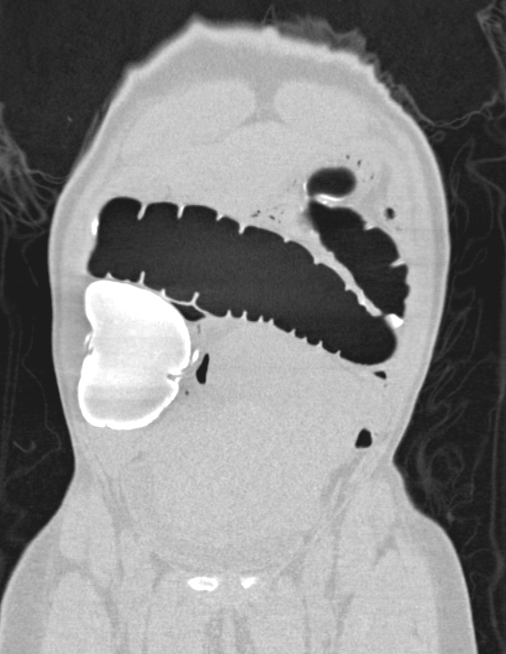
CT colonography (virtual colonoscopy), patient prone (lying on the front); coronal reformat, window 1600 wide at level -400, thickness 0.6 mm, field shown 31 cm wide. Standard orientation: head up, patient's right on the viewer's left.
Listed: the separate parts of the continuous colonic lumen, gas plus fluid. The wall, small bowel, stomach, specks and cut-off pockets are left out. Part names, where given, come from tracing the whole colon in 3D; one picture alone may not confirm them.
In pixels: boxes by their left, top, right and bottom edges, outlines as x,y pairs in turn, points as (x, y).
Colon lumen: 2 pieces.
1. Colon, on the patient's right: (l=79, t=282, r=189, b=428); 5.7 cm wide; fluid-filled, almost no gas, tagged bright, near 380 HU.
2. Colon, across the midline: outline (324,171,345,171,352,184,343,196,320,197,319,204,348,209,365,228,378,228,394,245,393,263,405,266,402,315,391,329,394,348,383,361,351,361,339,349,324,348,322,340,311,344,295,328,278,327,272,316,251,320,246,310,235,316,230,308,214,314,197,303,198,290,189,299,171,297,165,286,147,285,144,271,132,281,110,272,95,276,89,269,100,215,114,198,139,202,138,218,151,204,175,205,178,215,186,206,203,206,217,219,236,222,240,235,250,226,300,245,314,265,337,275,370,316,382,316,323,242,309,213,306,184); 4.9 cm wide; a little fluid, contrast-tagged, about 400 HU, fluid at (l=371, t=300, r=400, b=328).